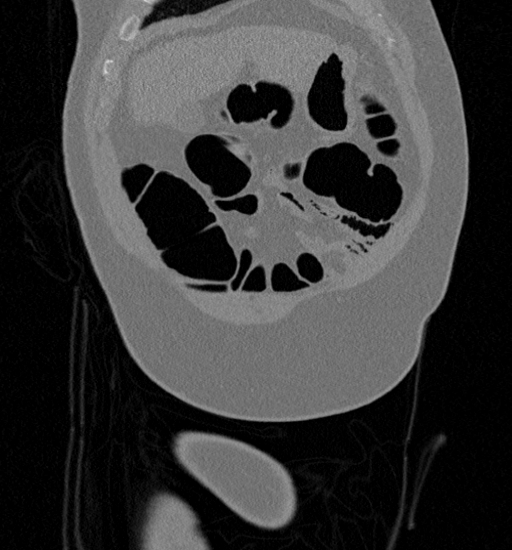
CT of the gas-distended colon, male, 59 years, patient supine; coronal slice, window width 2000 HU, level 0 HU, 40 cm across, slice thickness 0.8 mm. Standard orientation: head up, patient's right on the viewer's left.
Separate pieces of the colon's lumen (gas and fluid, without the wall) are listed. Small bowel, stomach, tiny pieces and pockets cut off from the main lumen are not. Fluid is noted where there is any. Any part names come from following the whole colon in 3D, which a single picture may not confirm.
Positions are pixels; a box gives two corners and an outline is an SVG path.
Colon lumen: 10 pieces.
1. Ascending colon near the cecum, on the patient's right: outline M138 165H145L153 170L142 187L140 193L133 201H131L123 184L122 174L126 170H130Z; 1.7 cm wide.
2. Cecum near the ascending colon, on the patient's right: outline M160 172L185 182L213 214L214 221L198 233L215 226L221 228L236 261L228 279L190 277L165 262L162 254L168 249L157 248L136 210Z; 4.7 cm wide.
3. Transverse colon, near the midline: outline M202 135H213L224 141V148L249 170L247 181L235 194L221 197L215 195L212 186L202 181L189 166L186 158L187 147L194 138Z; 3.1 cm wide.
4. Cecum, on the patient's right: x1=192 y1=285 x2=225 y2=290; 0.4 cm wide.
5. Transverse colon, near the midline: x1=227 y1=82 x2=292 y2=126; 2.5 cm wide.
6. Transverse colon, on the patient's left: x1=286 y1=165 x2=298 y2=175; 0.6 cm wide.
7. Transverse colon, on the patient's left: outline M339 143L353 144L366 156L370 163L366 173L370 177L378 164L395 175L401 198L387 219L381 217L374 221L362 217L341 206L333 195L317 194L304 183L312 153Z; 4.0 cm wide.
8. Transverse colon, on the patient's left: x1=366 y1=103 x2=383 y2=113; 0.7 cm wide.
9. Transverse colon, on the patient's left: x1=367 y1=115 x2=394 y2=136; 1.6 cm wide.
10. Transverse colon, on the patient's left: x1=378 y1=139 x2=398 y2=154; 1.1 cm wide.